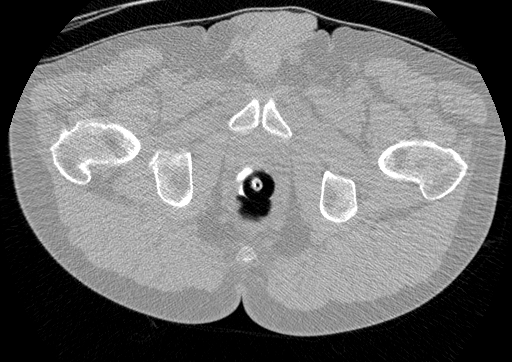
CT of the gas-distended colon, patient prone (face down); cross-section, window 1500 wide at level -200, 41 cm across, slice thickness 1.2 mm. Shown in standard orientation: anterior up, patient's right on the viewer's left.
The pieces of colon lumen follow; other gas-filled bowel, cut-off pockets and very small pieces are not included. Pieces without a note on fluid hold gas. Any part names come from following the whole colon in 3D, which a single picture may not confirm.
In pixels: boxes by their left, top, right and bottom edges, outlines as x,y pairs in turn, points as (x, y).
Level: about 17 cm below the iliac crests. One piece of colon lumen.
| Part | Side | Place | Width | Content |
| --- | --- | --- | --- | --- |
| rectum | near the midline | outline (259,173,262,173,263,176,264,174,269,176,273,182,273,189,267,198,269,201,266,208,268,209,266,213,263,215,257,214,254,216,253,214,244,212,242,210,244,204,239,197,244,197,248,201,249,200,244,190,244,182,247,180,249,180,247,182,251,189,257,193,260,191,263,187,263,182,257,174) | 1.6 cm | gas-filled; some tagged residue lies along the wall |